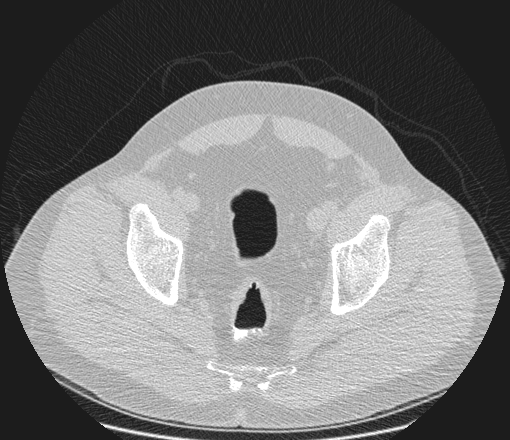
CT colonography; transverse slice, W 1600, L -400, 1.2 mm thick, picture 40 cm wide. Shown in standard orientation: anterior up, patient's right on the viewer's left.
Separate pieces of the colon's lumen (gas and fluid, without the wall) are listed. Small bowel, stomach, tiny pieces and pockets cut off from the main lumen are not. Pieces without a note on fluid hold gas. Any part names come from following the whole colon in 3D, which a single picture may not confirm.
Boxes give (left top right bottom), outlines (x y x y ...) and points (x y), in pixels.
The fluid lies against the back wall of the bowel, so the patient is supine.
Height: about 12 cm below the top of the iliac crests. Colon lumen: 2 pieces.
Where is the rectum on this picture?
Near the midline, outline (253 284 254 289 258 289 260 302 263 306 265 316 263 330 260 333 250 332 239 339 235 339 234 328 237 314 240 305 244 303 247 293 249 289 253 287), 2.1 cm wide, 25% of it is fluid, tagged bright, near 620 HU, up to 12 mm deep, fluid at (234 325 263 339).
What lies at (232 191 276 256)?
Upper rectum or lowest sigmoid colon, 3.2 cm wide.